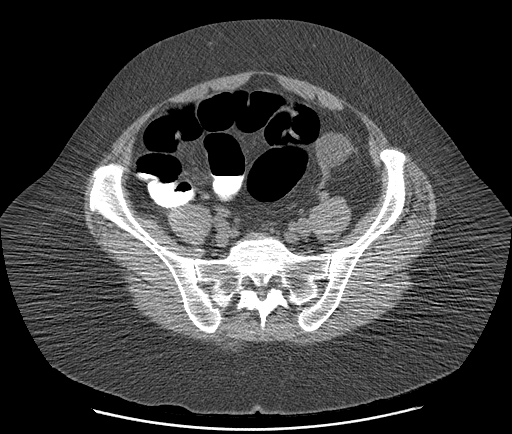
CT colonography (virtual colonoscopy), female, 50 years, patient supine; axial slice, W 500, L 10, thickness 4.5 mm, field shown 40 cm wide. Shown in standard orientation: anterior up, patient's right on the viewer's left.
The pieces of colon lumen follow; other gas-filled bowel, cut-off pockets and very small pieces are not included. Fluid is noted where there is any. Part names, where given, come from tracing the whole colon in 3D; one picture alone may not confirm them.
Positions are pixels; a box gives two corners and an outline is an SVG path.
Height: about 5 cm below the top of the iliac crests. The open lumen of the colon shows in one place.
1. Sigmoid colon, near the midline: x1=249 y1=148 x2=305 y2=199; 3.4 cm wide.
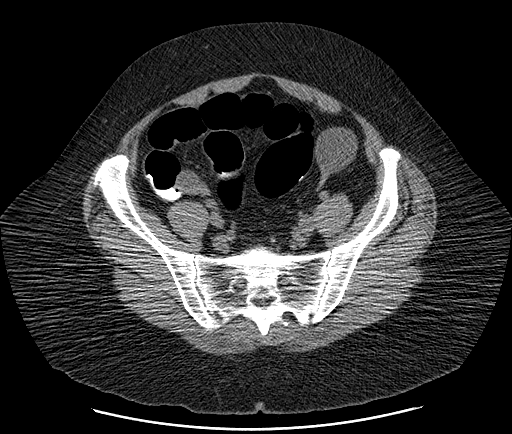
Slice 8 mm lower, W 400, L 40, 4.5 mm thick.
The open lumen of the colon shows in 2 places.
1. Sigmoid colon, near the midline: x1=222 y1=187 x2=236 y2=203; 0.8 cm wide.
2. Sigmoid colon, near the midline: x1=257 y1=136 x2=311 y2=194; 3.3 cm wide.
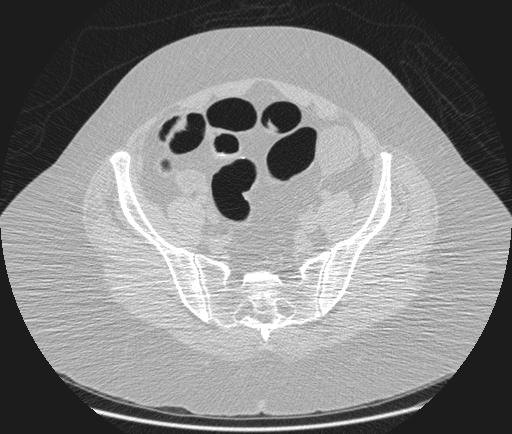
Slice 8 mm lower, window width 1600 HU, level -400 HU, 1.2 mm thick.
Colon lumen: 2 pieces.
1. Sigmoid colon near the rectum, near the midline: x1=212 y1=159 x2=255 y2=219; 2.4 cm wide.
2. Sigmoid colon, on the patient's left: x1=267 y1=127 x2=315 y2=179; 2.9 cm wide.